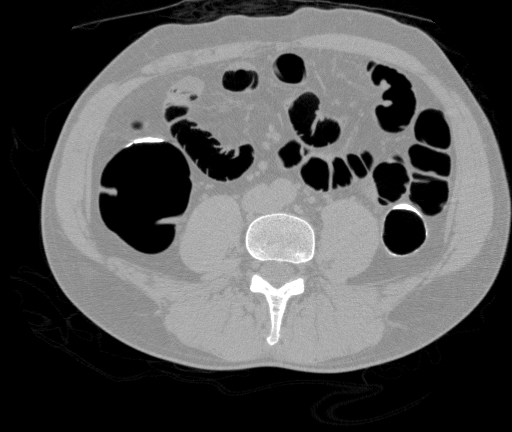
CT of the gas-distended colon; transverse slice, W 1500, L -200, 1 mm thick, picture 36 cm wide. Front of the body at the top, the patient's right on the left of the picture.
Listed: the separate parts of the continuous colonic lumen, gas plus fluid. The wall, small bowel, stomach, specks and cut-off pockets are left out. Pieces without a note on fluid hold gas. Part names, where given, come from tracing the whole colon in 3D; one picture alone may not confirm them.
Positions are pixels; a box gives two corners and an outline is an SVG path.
Patient prone (face down): fluid settles along the front wall.
Level: at the iliac crests. Colon lumen: 2 pieces.
1. Ascending colon near the cecum, on the patient's right: x1=100 y1=138 x2=190 y2=252; 5.2 cm wide; under 5% fluid, tagged (1330 HU), up to 6 mm deep, fluid at x1=130 y1=138 x2=163 y2=145.
2. Descending colon, on the patient's left: x1=384 y1=203 x2=424 y2=253; 2.8 cm wide; about 10% fluid, tagged bright, near 1360 HU, up to 8 mm deep, fluid at x1=393 y1=203 x2=417 y2=214.